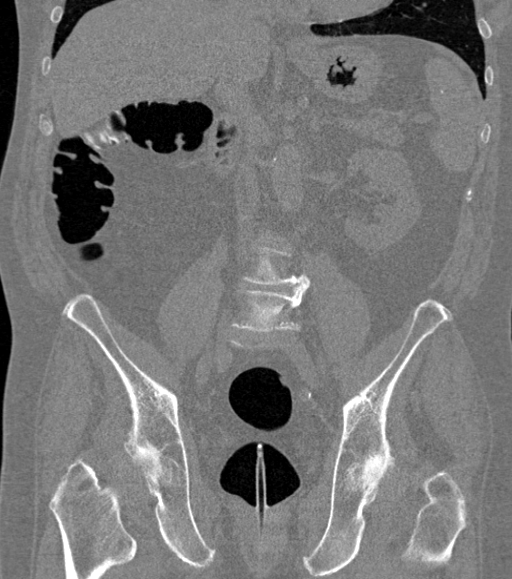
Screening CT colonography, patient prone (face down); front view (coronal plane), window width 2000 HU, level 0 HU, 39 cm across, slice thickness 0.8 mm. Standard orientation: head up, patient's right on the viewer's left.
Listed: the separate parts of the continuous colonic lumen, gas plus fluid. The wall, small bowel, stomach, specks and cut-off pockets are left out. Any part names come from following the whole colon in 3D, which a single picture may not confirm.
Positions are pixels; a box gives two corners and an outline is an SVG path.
6 separate pieces of colon lumen.
1. Colon, on the patient's right: x1=53 y1=138 x2=112 y2=243; 3.2 cm wide; filled with gas.
2. Colon, on the patient's right: x1=84 y1=244 x2=101 y2=259; 1.0 cm wide; gas-filled, no fluid.
3. Colon, on the patient's right: x1=97 y1=131 x2=119 y2=142; 0.8 cm wide; 80% of it is fluid, tagged (520 HU), fluid at x1=97 y1=132 x2=119 y2=141.
4. Colon, on the patient's right: x1=112 y1=101 x2=211 y2=152; 2.9 cm wide; filled with gas.
5. Colon, near the midline: outline M249 443L268 444L288 461L298 478V486L292 493L272 504L267 503L266 464L264 454L258 453L262 450L257 448L254 464L255 504L223 488L220 479L227 461Z; 2.5 cm wide; a little fluid, contrast-tagged, about 310 HU, fluid at x1=256 y1=443 x2=264 y2=455.
6. Colon, near the midline: x1=229 y1=368 x2=290 y2=429; 4.0 cm wide; gas only.